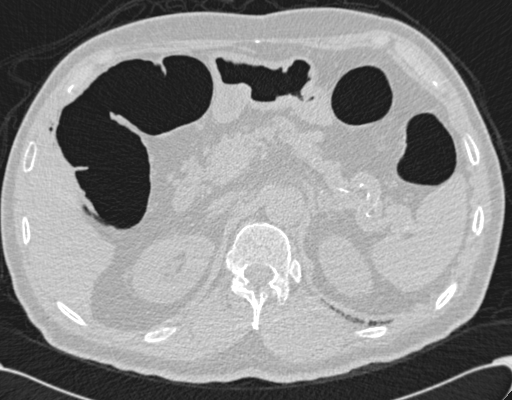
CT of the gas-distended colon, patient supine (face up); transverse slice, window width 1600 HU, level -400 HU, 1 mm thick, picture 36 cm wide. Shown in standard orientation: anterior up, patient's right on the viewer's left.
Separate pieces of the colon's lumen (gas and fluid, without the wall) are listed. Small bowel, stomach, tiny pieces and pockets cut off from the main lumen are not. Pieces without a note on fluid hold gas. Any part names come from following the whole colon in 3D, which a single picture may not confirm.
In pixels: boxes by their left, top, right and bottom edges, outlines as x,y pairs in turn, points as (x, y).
Height: about 12 cm above the top of the iliac crests. 3 separate pieces of colon lumen.
1. Stretch from the transverse colon to the ascending colon, on the patient's right: outline (170,56,186,56,203,64,212,84,209,103,196,119,155,134,143,131,119,113,108,112,111,120,139,137,148,163,149,191,144,212,129,227,117,227,103,221,78,181,76,172,89,167,74,166,64,155,57,138,62,111,110,68,125,61,149,61,159,66,165,76,163,60); 4.5 cm wide.
2. Transverse colon, on the patient's left: (l=332, t=66, r=391, b=124); 3.9 cm wide.
3. Descending colon near the splenic flexure, on the patient's left: (l=398, t=114, r=455, b=184); 3.5 cm wide.